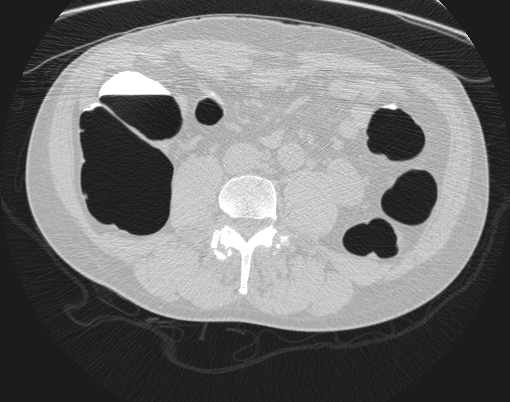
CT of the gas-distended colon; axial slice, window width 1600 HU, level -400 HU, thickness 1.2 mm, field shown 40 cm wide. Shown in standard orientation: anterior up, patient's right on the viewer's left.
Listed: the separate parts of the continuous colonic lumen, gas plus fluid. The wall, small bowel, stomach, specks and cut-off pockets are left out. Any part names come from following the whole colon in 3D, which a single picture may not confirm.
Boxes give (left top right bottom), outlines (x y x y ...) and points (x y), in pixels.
Patient prone (face down): fluid settles along the anterior wall.
Level: about 2 cm above the top of the iliac crests. Colon lumen: 5 pieces.
Cecum near the ascending colon, on the patient's right, at (80 103 172 234): 6.6 cm wide, under 5% fluid, tagged bright, near 520 HU, up to 7 mm deep, fluid at (84 103 97 111). Cecum, on the patient's right, at outline (131 72 158 83 177 105 180 126 170 137 149 138 101 101 100 91 107 81): 3.9 cm wide, about 35% fluid, tagged bright, near 1030 HU, up to 20 mm deep, fluid at (100 72 169 97). Descending colon, on the patient's left, at (343 219 396 257): 2.4 cm wide, no fluid. Transverse colon, on the patient's left, at (367 109 424 159): 3.5 cm wide, gas, with bright residue at its wall. Transverse colon, on the patient's left, at (381 170 436 224): 3.5 cm wide, gas-filled, no fluid.